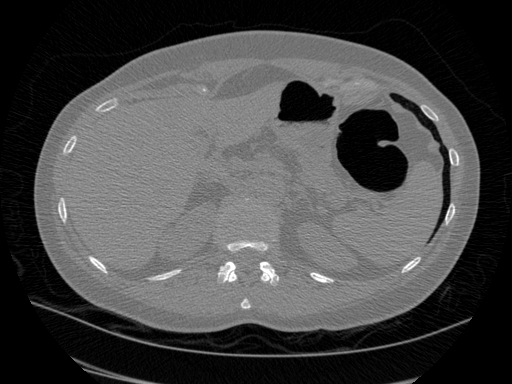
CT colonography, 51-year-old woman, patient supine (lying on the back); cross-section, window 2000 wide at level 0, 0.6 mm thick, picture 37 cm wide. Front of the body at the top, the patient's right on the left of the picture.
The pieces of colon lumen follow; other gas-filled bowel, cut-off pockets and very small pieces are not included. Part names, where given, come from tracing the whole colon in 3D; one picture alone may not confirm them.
Pixels: a box is [left, top, right, bottom], an outline [x, y, x, y, ...], a point [x, y].
The slice lies about 14 cm above the iliac crests. The open lumen of the colon shows in one place.
1. Splenic flexure, on the patient's left: [336, 110, 407, 191]; 3.1 cm wide; filled with gas.